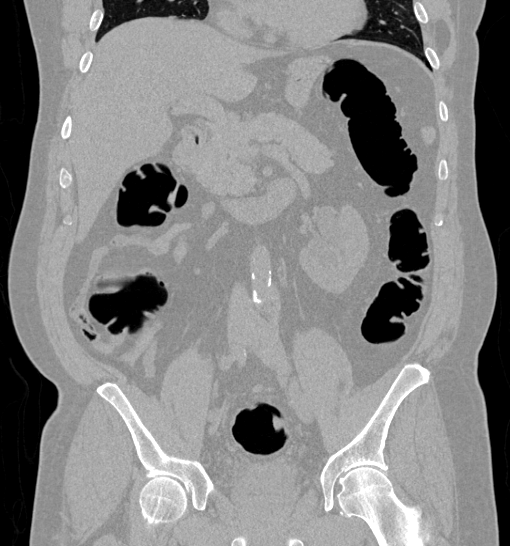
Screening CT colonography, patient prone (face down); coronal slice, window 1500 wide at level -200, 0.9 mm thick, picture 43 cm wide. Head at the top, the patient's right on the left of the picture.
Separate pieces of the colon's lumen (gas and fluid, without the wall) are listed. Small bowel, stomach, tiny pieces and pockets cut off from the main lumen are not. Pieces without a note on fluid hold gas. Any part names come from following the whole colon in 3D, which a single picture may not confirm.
In pixels: boxes by their left, top, right and bottom edges, outlines as x,y pairs in turn, points as (x, y).
7 separate pieces of colon lumen.
1. Cecum, on the patient's right: (l=89, t=276, r=166, b=334); 3.8 cm wide; almost all gas.
2. Right colic (hepatic) flexure, on the patient's right: (l=117, t=164, r=175, b=225); 2.6 cm wide.
3. Right colic (hepatic) flexure, on the patient's right: (l=175, t=185, r=186, b=206); 0.9 cm wide.
4. Upper rectum or lowest sigmoid colon, near the midline: (l=232, t=404, r=285, b=453); 3.2 cm wide.
5. Descending colon running into the left colic (splenic) flexure, on the patient's left: outline (343,59,356,61,373,74,394,106,393,119,400,127,398,138,406,145,402,149,408,148,416,160,408,189,402,194,387,194,386,189,392,186,378,183,360,162,350,137,351,118,341,108,347,94,342,92,338,100,332,100,323,89,325,75,335,68,335,62); 4.1 cm wide.
6. Descending colon, on the patient's left: outline (400,278,420,287,421,297,414,300,418,306,408,315,402,310,401,317,392,315,388,320,391,323,402,323,404,327,402,334,392,340,371,342,362,334,363,320,385,284,392,282,399,289,405,288,399,281); 2.5 cm wide.
7. Descending colon, on the patient's left: (l=389, t=210, r=428, b=271); 2.8 cm wide.